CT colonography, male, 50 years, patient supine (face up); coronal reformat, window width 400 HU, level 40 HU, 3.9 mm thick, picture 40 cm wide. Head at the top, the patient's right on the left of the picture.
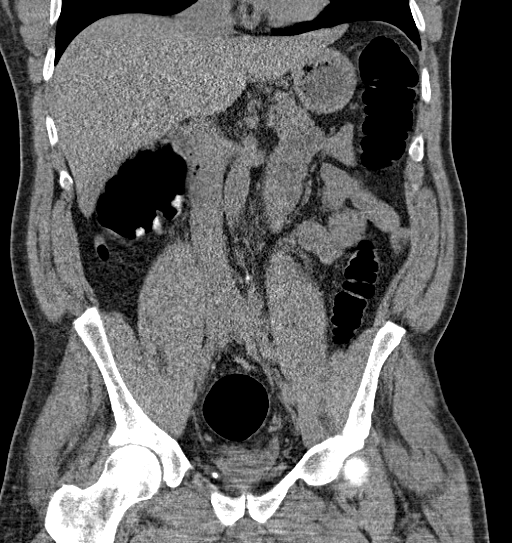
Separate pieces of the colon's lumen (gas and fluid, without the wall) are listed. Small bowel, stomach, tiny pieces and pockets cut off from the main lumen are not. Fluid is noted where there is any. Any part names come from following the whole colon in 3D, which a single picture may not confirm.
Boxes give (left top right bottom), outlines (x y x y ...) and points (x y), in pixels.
Colon lumen: 4 pieces.
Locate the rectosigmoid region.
Near the midline, (204 375 267 439), 4.6 cm wide.
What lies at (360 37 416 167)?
Descending colon running into the left colic (splenic) flexure, 3.0 cm wide.
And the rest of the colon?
Right colic (hepatic) flexure running into the ascending colon, on the patient's right, (99 144 186 244), 4.5 cm wide, both gas and fluid.
Descending colon near the sigmoid colon, on the patient's left, outline (360 252 370 252 371 259 374 260 376 266 370 271 370 274 373 273 375 276 374 280 369 282 372 292 369 296 354 298 364 301 360 308 359 322 350 330 349 336 342 337 335 333 340 327 332 321 336 316 334 309 336 297 342 292 347 293 345 284 350 279 359 278 347 277 346 270), 2.0 cm wide, a trace of fluid.